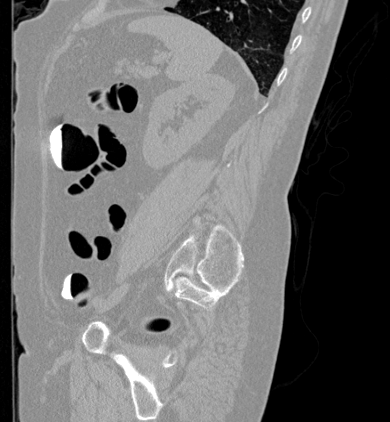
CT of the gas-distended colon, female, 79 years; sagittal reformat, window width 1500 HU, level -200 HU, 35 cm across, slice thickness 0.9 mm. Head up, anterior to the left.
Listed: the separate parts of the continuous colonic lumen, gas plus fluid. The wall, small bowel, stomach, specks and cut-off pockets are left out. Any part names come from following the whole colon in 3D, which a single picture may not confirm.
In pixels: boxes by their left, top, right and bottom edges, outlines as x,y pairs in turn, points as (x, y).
Position: prone (lying on the front), as the fluid layers on the anterior side.
The plane lies 5 cm left of the midline. The open lumen of the colon shows in 3 places.
1. Transverse colon: (l=49, t=125, r=98, b=170); 3.5 cm wide; 25% of it is fluid, tagged bright, near 1180 HU, up to 13 mm deep, fluid at (l=49, t=125, r=63, b=168).
2. Sigmoid colon: (l=62, t=273, r=87, b=298); 1.7 cm wide; 40% of it is fluid, tagged bright, near 1090 HU, up to 9 mm deep, fluid at (l=62, t=276, r=71, b=298).
3. Sigmoid colon: (l=150, t=320, r=169, b=330); 1.0 cm wide; filled with gas.